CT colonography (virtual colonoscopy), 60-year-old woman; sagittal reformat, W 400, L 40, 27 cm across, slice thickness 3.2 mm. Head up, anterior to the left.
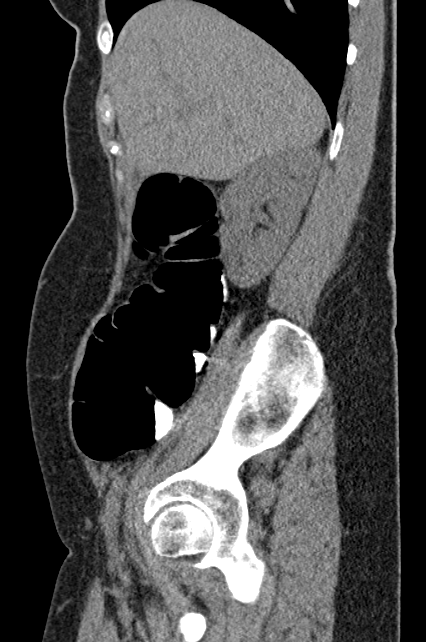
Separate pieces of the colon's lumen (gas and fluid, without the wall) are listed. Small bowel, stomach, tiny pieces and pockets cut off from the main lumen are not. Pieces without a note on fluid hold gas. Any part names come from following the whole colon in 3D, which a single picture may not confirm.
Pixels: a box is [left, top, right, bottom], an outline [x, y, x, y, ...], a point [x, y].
Patient supine (face up): fluid settles along the back wall.
The plane lies 6 cm right of the midline. 4 separate pieces of colon lumen.
1. Stretch from the ascending colon to the cecum: outline [202, 262, 217, 264, 226, 290, 213, 321, 216, 330, 214, 339, 207, 343, 209, 349, 193, 346, 189, 350, 202, 353, 204, 364, 192, 373, 190, 390, 176, 405, 158, 395, 147, 382, 142, 383, 145, 394, 170, 411, 171, 424, 160, 439, 152, 437, 145, 445, 102, 459, 87, 454, 76, 436, 73, 408, 75, 403, 89, 404, 84, 396, 74, 396, 92, 338, 101, 345, 107, 342, 97, 334, 97, 326, 108, 317, 109, 326, 121, 332, 115, 315, 122, 307, 134, 304, 131, 299, 136, 290, 148, 286, 156, 295, 172, 293, 155, 279, 162, 266]; 4.7 cm wide; fluid fills about 5%, contrast-tagged, about 1030 HU, up to 13 mm deep, fluid at [218, 275, 226, 300], [207, 322, 216, 342], [190, 352, 204, 372] and [152, 401, 172, 439].
2. Right colic (hepatic) flexure: outline [160, 175, 173, 176, 178, 186, 186, 180, 201, 185, 210, 195, 214, 209, 197, 224, 174, 233, 165, 231, 163, 244, 150, 234, 154, 248, 149, 249, 134, 233, 134, 219, 143, 186]; 3.2 cm wide.
3. Ascending colon near the right colic (hepatic) flexure: outline [210, 237, 213, 239, 215, 246, 214, 253, 211, 255, 186, 256, 185, 258, 171, 258, 167, 254, 174, 247, 179, 247, 191, 244, 192, 242, 209, 239]; 1.0 cm wide.
4. Right colic (hepatic) flexure: [182, 220, 215, 240]; 0.6 cm wide.